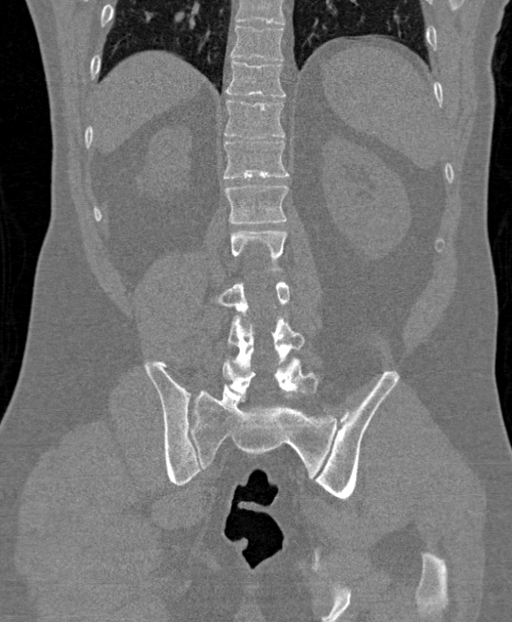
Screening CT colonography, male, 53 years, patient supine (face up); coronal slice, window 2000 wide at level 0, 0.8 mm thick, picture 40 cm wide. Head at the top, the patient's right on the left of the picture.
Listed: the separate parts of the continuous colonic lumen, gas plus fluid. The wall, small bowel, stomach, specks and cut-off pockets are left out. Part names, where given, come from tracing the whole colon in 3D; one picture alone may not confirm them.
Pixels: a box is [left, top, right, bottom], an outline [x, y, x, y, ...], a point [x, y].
One piece of colon lumen.
1. Rectum near the sigmoid colon, near the midline: outline [255, 470, 265, 473, 267, 483, 277, 489, 276, 493, 271, 502, 265, 505, 254, 500, 238, 499, 236, 506, 238, 509, 267, 514, 278, 527, 282, 539, 280, 548, 252, 568, 243, 554, 249, 540, 245, 536, 233, 540, 226, 535, 225, 529, 237, 487, 245, 487]; 2.6 cm wide; no fluid.